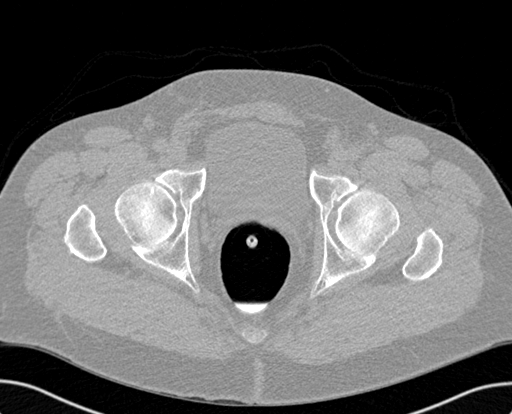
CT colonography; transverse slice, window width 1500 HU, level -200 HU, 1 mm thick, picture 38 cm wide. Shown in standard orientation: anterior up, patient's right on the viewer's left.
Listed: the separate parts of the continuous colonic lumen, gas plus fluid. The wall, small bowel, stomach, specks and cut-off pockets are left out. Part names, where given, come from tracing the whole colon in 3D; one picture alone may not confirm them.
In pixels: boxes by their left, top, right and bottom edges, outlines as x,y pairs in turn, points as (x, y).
Patient supine (lying on the back): fluid settles along the posterior wall.
Level: about 14 cm below the iliac crests. One piece of colon lumen.
1. Rectum, near the midline: (l=221, t=224, r=289, b=313); 5.0 cm wide; fluid fills about 5%, contrast-tagged, about 750 HU, up to 10 mm deep, fluid at (l=235, t=301, r=267, b=313).